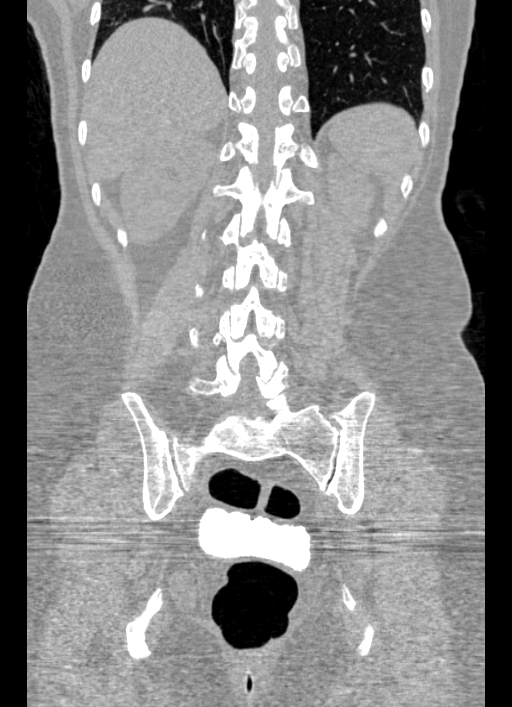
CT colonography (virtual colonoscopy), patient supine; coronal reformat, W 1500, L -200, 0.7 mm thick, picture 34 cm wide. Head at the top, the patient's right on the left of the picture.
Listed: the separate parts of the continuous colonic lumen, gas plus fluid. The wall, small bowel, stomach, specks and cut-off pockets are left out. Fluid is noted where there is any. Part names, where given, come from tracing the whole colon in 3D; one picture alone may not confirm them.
Boxes give (left top right bottom), outlines (x y x y ...) and points (x y), in pixels.
Colon lumen: 4 pieces.
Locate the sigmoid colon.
Across the midline, outline (208 509 245 514 251 519 268 519 276 525 303 527 309 536 307 566 302 569 290 567 288 547 278 560 259 555 230 556 228 549 220 556 207 554 198 541 198 530), 2.7 cm wide, filled with fluid, tagged (1140 HU); near the midline, (209 469 259 507), 2.1 cm wide.
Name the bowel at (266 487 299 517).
Upper rectum or lowest sigmoid colon, 1.8 cm wide.
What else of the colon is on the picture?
Rectum, near the midline, (212 562 297 648), 4.6 cm wide.